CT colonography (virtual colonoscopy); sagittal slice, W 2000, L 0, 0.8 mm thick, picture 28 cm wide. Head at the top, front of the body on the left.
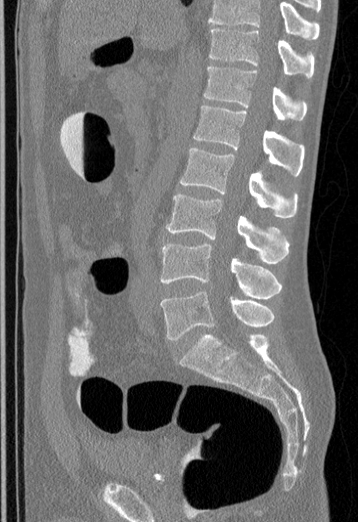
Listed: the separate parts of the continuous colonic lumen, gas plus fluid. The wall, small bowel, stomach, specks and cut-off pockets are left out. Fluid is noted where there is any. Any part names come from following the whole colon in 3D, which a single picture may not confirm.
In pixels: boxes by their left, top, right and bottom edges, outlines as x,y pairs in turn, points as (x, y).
The fluid lies against the front wall of the bowel, so the patient is prone.
The plane lies in the midline. The open lumen of the colon shows in 5 places.
Transverse colon at (l=59, t=113, r=113, b=181): 3.7 cm wide, about 45% fluid, tagged bright, near 610 HU, up to 22 mm deep, fluid at (l=59, t=113, r=86, b=179). Sigmoid colon at (l=77, t=377, r=122, b=432): 3.2 cm wide, 5% of it is fluid, contrast-tagged, about 520 HU, up to 4 mm deep, fluid at (l=77, t=387, r=81, b=405). Sigmoid colon at (l=91, t=258, r=127, b=293): 2.5 cm wide. Upper rectum or lowest sigmoid colon at (l=128, t=381, r=181, b=430): 3.5 cm wide. Rectum near the sigmoid colon at (l=177, t=386, r=281, b=509): 5.6 cm wide, a little fluid, tagged (390 HU), up to 6 mm deep, fluid at (l=181, t=461, r=188, b=468).